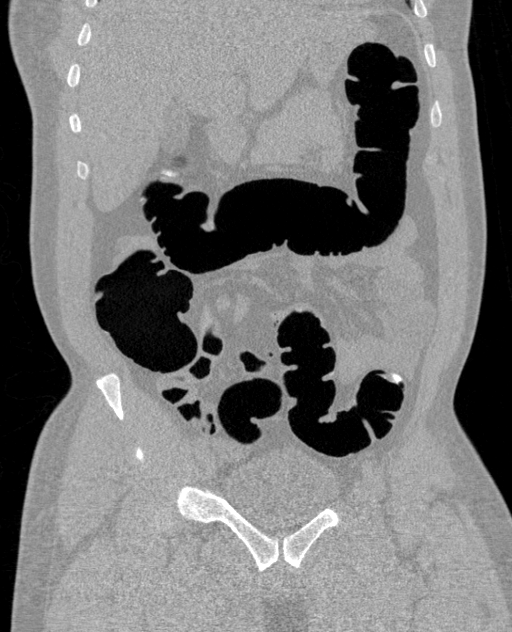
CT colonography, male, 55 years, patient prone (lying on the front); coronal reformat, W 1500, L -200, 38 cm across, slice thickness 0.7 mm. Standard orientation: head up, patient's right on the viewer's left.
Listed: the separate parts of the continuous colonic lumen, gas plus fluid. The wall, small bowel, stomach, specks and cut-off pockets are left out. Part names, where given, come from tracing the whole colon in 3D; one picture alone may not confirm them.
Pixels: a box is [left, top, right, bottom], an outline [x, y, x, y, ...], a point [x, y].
Colon lumen: 4 pieces.
Stretch from the ascending colon to the cecum, on the patient's right, at [96, 251, 196, 371]: 5.5 cm wide, no fluid. Transverse colon near the left colic (splenic) flexure, across the midline, at outline [365, 43, 404, 57, 415, 73, 413, 82, 396, 79, 390, 85, 392, 90, 416, 87, 418, 104, 407, 131, 403, 209, 390, 233, 346, 254, 323, 255, 317, 249, 301, 254, 285, 238, 203, 272, 172, 262, 158, 242, 161, 230, 153, 229, 157, 216, 147, 218, 144, 208, 145, 192, 155, 182, 180, 187, 172, 196, 178, 200, 204, 194, 205, 219, 198, 226, 205, 232, 217, 229, 215, 215, 226, 193, 261, 180, 335, 188, 349, 207, 353, 201, 360, 213, 369, 213, 358, 194, 356, 182, 363, 174, 354, 171, 355, 157, 381, 149, 358, 145, 361, 105, 346, 92, 346, 80, 360, 80, 348, 71, 349, 57]: 5.0 cm wide, filled with gas. Sigmoid colon, near the midline, at [218, 379, 280, 442]: 2.8 cm wide, no fluid. Sigmoid colon near the descending colon, on the patient's left, at outline [294, 312, 317, 318, 328, 337, 321, 347, 334, 355, 332, 369, 320, 377, 332, 381, 334, 394, 319, 423, 332, 423, 338, 413, 356, 408, 371, 371, 402, 385, 399, 407, 379, 411, 393, 417, 385, 419, 391, 425, 386, 433, 378, 437, 370, 422, 360, 419, 369, 438, 361, 449, 327, 454, 292, 429, 289, 411, 298, 399, 284, 376, 299, 366, 282, 361, 292, 347, 281, 346, 278, 336]: 2.7 cm wide, gas-filled, no fluid.